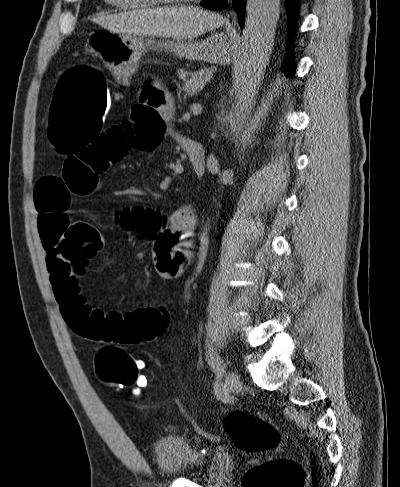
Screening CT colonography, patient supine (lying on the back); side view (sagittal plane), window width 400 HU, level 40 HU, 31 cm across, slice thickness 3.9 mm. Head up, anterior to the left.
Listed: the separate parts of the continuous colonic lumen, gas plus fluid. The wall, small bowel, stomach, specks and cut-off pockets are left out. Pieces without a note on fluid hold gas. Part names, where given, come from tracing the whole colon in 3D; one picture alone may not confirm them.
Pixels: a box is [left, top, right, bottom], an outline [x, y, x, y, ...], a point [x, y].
The plane lies 3 cm left of the midline. 4 separate pieces of colon lumen.
Transverse colon at [49, 67, 105, 151]: 4.0 cm wide, gas-filled; some tagged residue lies along the wall. Sigmoid colon at outline [116, 351, 122, 351, 129, 357, 137, 370, 136, 376, 143, 377, 146, 381, 145, 384, 135, 384, 133, 382, 125, 383, 126, 380, 123, 378, 108, 380, 98, 376, 96, 370, 96, 357]: 2.1 cm wide, fluid fills about 10%, contrast-tagged, about 1700 HU, up to 11 mm deep, fluid at [133, 377, 146, 384]. Rectum at [229, 415, 275, 449]: 2.3 cm wide. Rectum at [244, 463, 301, 486]: 1.8 cm wide.